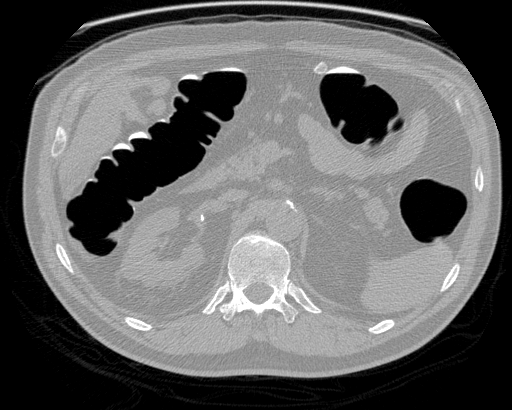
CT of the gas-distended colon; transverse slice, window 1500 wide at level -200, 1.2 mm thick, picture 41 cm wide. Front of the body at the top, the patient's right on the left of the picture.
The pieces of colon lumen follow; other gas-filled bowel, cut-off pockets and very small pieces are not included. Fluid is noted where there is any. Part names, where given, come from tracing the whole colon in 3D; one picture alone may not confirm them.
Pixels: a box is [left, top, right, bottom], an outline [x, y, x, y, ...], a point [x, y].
Patient prone (lying on the front): fluid settles along the anterior wall.
Level: about 17 cm above the iliac crests. 3 separate pieces of colon lumen.
1. Transverse colon running into the hepatic flexure, on the patient's right: outline [226, 67, 242, 71, 245, 89, 229, 119, 202, 111, 219, 128, 215, 136, 205, 135, 208, 144, 198, 141, 201, 159, 140, 200, 127, 198, 130, 217, 103, 238, 115, 245, 102, 255, 89, 251, 70, 232, 68, 204, 89, 182, 98, 182, 102, 160, 119, 165, 113, 155, 117, 144, 128, 145, 131, 153, 132, 134, 142, 132, 151, 140, 151, 127, 171, 122, 175, 99, 189, 101, 179, 89, 181, 81, 200, 82]; 4.0 cm wide; a little fluid, contrast-tagged, about 920 HU, up to 6 mm deep, fluid at [220, 67, 242, 72], [129, 132, 147, 139] and [114, 144, 130, 150].
2. Transverse colon, on the patient's left: [320, 67, 397, 142]; 3.7 cm wide; 5% of it is fluid, tagged (750 HU), up to 8 mm deep, fluid at [322, 67, 358, 76].
3. Descending colon, on the patient's left: [400, 180, 466, 241]; 4.3 cm wide.